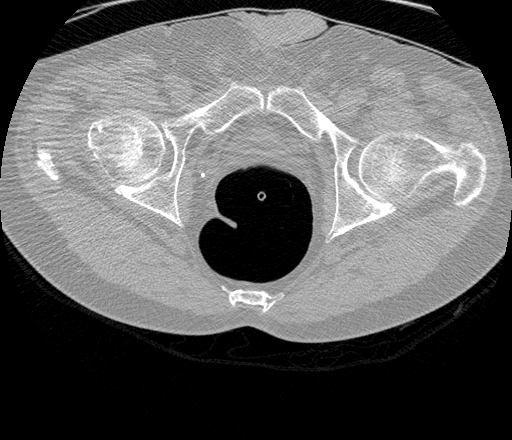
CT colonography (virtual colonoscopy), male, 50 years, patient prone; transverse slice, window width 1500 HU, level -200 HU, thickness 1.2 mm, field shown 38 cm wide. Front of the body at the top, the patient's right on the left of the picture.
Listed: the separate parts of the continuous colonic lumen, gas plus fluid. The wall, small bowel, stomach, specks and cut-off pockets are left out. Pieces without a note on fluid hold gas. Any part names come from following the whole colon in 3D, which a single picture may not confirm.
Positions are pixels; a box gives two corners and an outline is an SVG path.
Level: about 15 cm below the top of the iliac crests. One piece of colon lumen.
1. Rectum, across the midline: x1=199 y1=167 x2=312 y2=282; 5.6 cm wide.